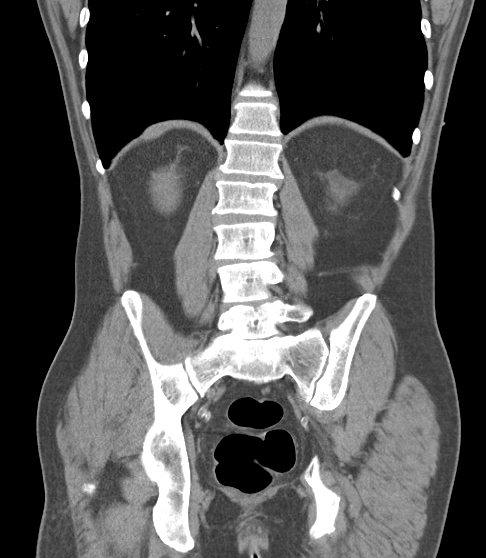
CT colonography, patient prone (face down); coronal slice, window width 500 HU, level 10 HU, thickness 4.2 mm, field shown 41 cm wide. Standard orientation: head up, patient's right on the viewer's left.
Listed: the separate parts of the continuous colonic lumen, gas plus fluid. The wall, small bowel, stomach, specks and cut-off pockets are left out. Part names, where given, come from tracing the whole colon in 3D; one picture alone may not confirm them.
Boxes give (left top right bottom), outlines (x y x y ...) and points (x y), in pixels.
The open lumen of the colon shows in 2 places.
1. Rectum, near the midline: (215 430 294 491); 2.9 cm wide; gas-filled, no fluid.
2. Sigmoid colon, near the midline: (229 398 281 427); 2.3 cm wide; no fluid.